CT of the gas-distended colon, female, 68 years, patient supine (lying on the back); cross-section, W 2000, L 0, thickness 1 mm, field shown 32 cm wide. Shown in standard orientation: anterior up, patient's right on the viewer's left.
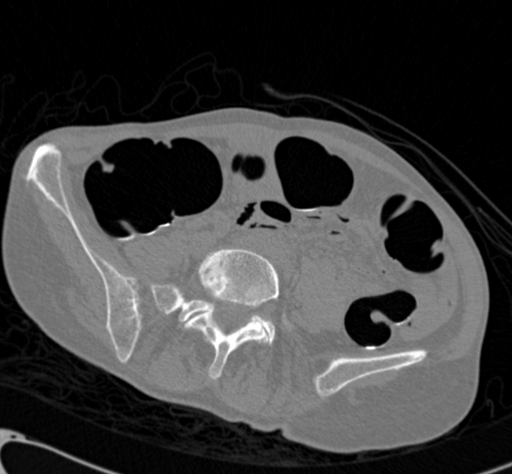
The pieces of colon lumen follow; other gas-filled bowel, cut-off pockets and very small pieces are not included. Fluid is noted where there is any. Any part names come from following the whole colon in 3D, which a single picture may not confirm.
In pixels: boxes by their left, top, right and bottom edges, outlines as x,y pairs in turn, points as (x, y).
Height: about 3 cm below the top of the iliac crests. The open lumen of the colon shows in 5 places.
| Part | Side | Place | Width | Content |
| --- | --- | --- | --- | --- |
| ascending colon near the cecum | on the patient's right | (l=84, t=138, r=221, b=240) | 4.6 cm | gas-filled; some tagged residue lies along the wall |
| transverse colon | near the midline | (l=233, t=156, r=263, b=178) | 1.2 cm | gas |
| transverse colon | on the patient's left | (l=275, t=137, r=352, b=207) | 3.6 cm | gas-filled; some tagged residue lies along the wall |
| sigmoid-descending junction | on the patient's left | outline (397,291,409,294,414,299,414,307,403,319,397,321,377,308,372,309,369,313,370,320,374,324,383,323,388,327,389,336,379,344,359,344,348,333,345,325,345,317,350,306,362,298,374,298) | 1.7 cm | gas, with bright residue at its wall |
| transverse colon | on the patient's left | (l=381, t=195, r=442, b=271) | 2.8 cm | gas |